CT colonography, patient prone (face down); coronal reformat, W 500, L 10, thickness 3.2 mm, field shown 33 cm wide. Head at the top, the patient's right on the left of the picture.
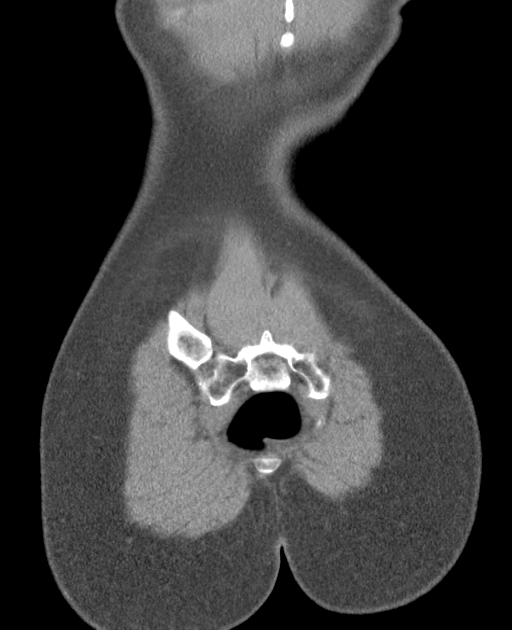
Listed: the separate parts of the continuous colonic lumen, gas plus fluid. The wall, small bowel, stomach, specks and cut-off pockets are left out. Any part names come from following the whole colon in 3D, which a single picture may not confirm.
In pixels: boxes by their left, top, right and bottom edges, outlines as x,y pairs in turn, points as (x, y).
The open lumen of the colon shows in one place.
1. Rectum near the sigmoid colon, near the midline: (l=231, t=396, r=296, b=443); 2.6 cm wide; gas only.